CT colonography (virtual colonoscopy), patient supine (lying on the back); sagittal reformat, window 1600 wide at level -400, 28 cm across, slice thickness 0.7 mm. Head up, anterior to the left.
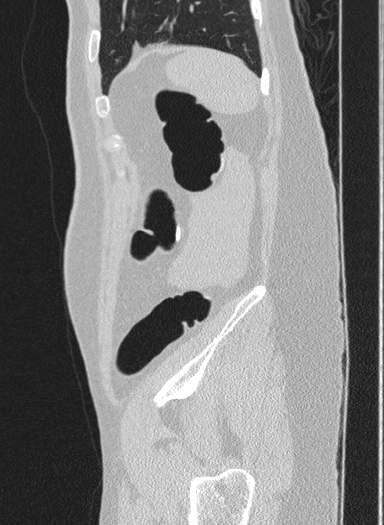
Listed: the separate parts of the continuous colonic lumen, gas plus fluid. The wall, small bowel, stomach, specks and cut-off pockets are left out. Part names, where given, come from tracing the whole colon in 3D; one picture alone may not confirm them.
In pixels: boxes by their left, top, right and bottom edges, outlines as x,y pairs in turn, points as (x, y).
The plane lies 12 cm left of the midline. 3 separate pieces of colon lumen.
| Part | Place | Width | Content |
| --- | --- | --- | --- |
| sigmoid colon near the descending colon | outline (190,291,198,292,209,303,205,317,200,321,195,318,191,326,187,321,181,321,182,333,178,337,137,371,122,371,117,364,118,353,131,329,165,299,181,297) | 2.6 cm | gas-filled, no fluid |
| transverse colon | outline (156,191,163,192,171,203,174,224,178,224,180,228,179,239,175,240,169,248,158,244,144,258,137,258,131,252,134,234,137,231,142,231,151,236,154,235,153,230,144,226,147,206,153,192) | 1.9 cm | 5% of it is fluid, tagged (620 HU), up to 4 mm deep, fluid at (l=175, t=224, r=180, b=240) |
| descending colon near the splenic flexure | (l=156, t=91, r=222, b=190) | 3.5 cm | gas only |